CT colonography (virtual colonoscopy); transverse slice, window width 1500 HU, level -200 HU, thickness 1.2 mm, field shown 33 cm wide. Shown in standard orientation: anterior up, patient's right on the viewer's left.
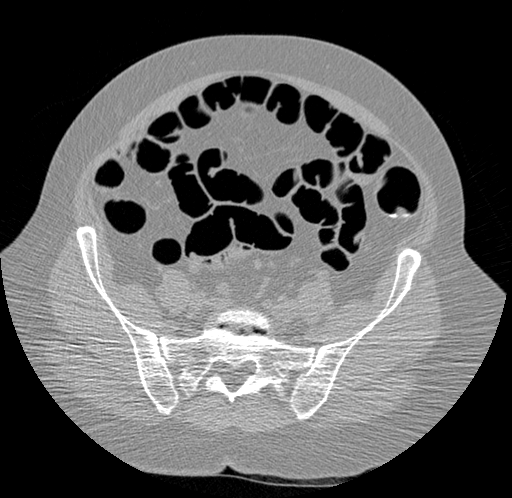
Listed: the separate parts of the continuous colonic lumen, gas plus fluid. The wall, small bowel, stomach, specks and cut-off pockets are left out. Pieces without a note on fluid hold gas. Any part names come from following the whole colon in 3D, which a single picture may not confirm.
Boxes give (left top right bottom), outlines (x y x y ...) and points (x y), in pixels.
The fluid lies against the posterior wall of the bowel, so the patient is supine.
Level: about 4 cm below the iliac crests. Colon lumen: one piece.
1. Colonic loop, on the patient's left: (378 167 419 217); 2.5 cm wide; about 10% fluid, up to 8 mm deep, fluid at (387 206 413 217).